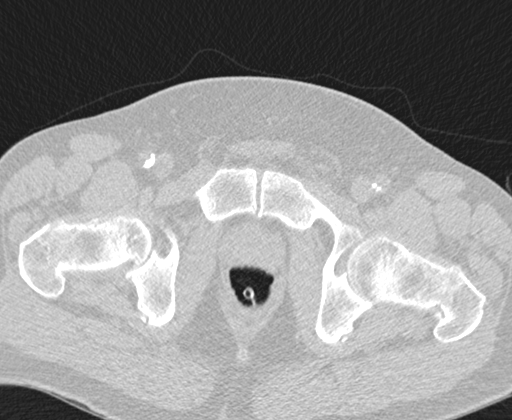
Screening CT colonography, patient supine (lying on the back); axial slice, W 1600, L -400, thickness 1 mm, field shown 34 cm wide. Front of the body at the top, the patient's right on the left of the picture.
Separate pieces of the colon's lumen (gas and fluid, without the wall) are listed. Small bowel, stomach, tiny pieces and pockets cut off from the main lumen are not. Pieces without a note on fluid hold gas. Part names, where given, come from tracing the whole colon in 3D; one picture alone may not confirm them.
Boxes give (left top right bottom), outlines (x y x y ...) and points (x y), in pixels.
The slice lies about 17 cm below the top of the iliac crests. One piece of colon lumen.
| Part | Side | Place | Width |
| --- | --- | --- | --- |
| rectum | near the midline | outline (233 269 256 270 261 274 264 272 267 276 272 277 272 280 268 285 266 297 263 300 258 302 256 301 253 288 247 285 241 293 244 298 249 300 251 303 243 303 238 298 236 291 232 286 230 271) | 1.3 cm |